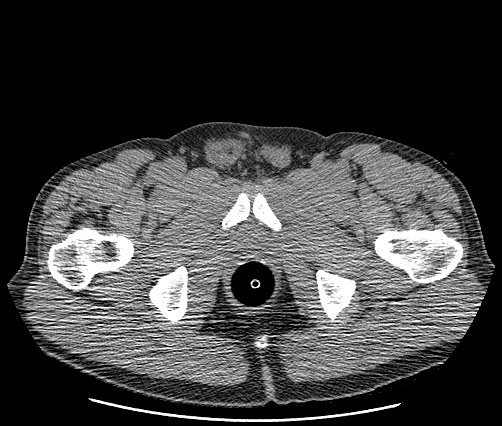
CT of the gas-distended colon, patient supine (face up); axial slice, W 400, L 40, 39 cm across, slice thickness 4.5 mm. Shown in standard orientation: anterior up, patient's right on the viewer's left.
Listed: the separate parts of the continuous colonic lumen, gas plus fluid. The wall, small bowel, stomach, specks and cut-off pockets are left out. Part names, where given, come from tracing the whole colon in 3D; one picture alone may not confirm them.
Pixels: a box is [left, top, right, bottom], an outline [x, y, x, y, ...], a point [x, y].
The slice lies about 18 cm below the top of the iliac crests. The open lumen of the colon shows in one place.
1. Rectum, near the midline: [233, 264, 271, 303]; 2.4 cm wide; gas, with bright residue at its wall.